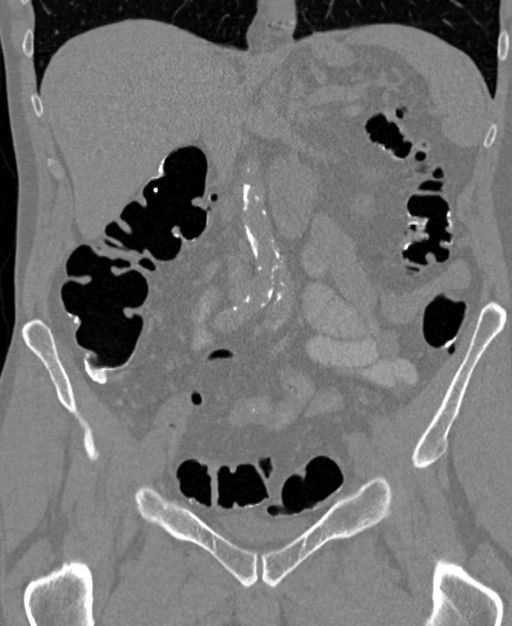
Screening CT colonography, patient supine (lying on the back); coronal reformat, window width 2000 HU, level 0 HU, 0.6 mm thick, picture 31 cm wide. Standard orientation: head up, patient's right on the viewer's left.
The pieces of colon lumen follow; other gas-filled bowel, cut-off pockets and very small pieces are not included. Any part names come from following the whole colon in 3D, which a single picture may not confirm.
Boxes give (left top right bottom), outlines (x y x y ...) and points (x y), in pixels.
9 separate pieces of colon lumen.
1. Ascending colon, on the patient's right: outline (82 244 99 258 128 261 129 265 124 267 110 266 114 276 136 271 145 279 147 291 142 303 122 307 127 319 140 317 140 331 125 361 114 366 98 364 98 353 78 343 82 320 67 310 63 300 64 284 72 281 84 286 92 280 88 273 67 272 68 259); 2.9 cm wide; gas, with bright residue at its wall.
2. Hepatic flexure running into the ascending colon, on the patient's right: outline (185 147 201 150 206 162 202 194 190 200 192 206 205 211 200 234 187 238 179 225 173 225 170 232 180 239 179 248 174 257 166 260 154 257 146 247 139 252 106 234 111 223 116 223 126 235 132 234 131 226 121 217 126 206 136 202 145 208 148 203 144 188 152 180 164 177 167 157); 2.6 cm wide; gas-filled; some tagged residue lies along the wall.
3. Sigmoid colon, on the patient's right: (178 459 210 504); 1.7 cm wide; no fluid.
4. Sigmoid colon, near the midline: (218 464 267 508); 2.0 cm wide; filled with gas.
5. Sigmoid colon, on the patient's left: outline (319 456 330 459 338 467 341 474 340 485 324 498 314 503 311 501 309 506 289 513 282 496 285 482 292 476 298 476 303 481 309 462); 2.0 cm wide; gas only.
6. Descending colon near the splenic flexure, on the patient's left: outline (380 114 389 124 393 122 397 127 398 133 402 135 401 139 404 144 405 142 409 142 410 146 405 156 397 156 395 150 390 146 389 148 386 148 384 143 380 143 376 139 373 141 371 138 371 134 366 126 372 117 379 116); 1.3 cm wide; filled with gas.
7. Descending colon near the sigmoid colon, on the patient's left: outline (413 195 415 197 440 197 447 205 445 213 447 225 444 226 444 230 448 233 449 238 448 240 440 238 438 241 439 247 448 251 444 260 437 260 435 254 430 250 424 254 426 263 414 262 408 257 404 257 403 253 409 246 426 241 430 237 429 233 426 232 430 218 426 215 411 214 408 209 408 202); 1.4 cm wide; gas-filled; some tagged residue lies along the wall.
8. Descending colon, on the patient's left: (420 180 441 189); 0.5 cm wide; gas only.
9. Sigmoid-descending junction, on the patient's left: (424 296 464 346); 2.2 cm wide; gas only.